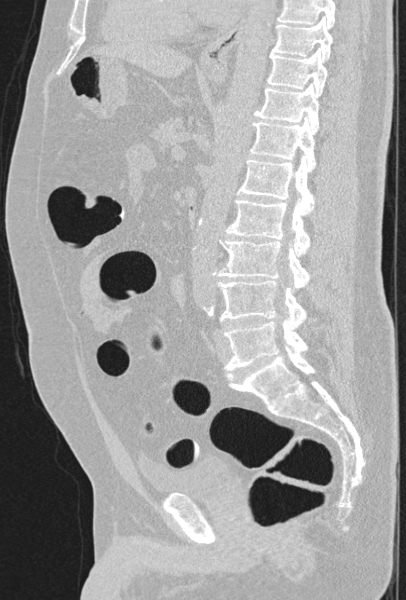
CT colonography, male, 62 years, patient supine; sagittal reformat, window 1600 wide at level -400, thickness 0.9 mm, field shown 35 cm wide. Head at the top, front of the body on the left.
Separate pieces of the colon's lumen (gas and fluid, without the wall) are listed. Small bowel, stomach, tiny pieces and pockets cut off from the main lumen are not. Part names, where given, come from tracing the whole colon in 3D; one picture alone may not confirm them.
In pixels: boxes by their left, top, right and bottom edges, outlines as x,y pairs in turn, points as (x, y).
The plane lies 1 cm left of the midline. 8 separate pieces of colon lumen.
Transverse colon at outline (65,186,75,188,84,196,85,209,91,209,100,196,110,198,124,211,123,218,83,246,62,240,51,221,48,201,56,189): 3.2 cm wide, under 5% fluid, tagged (400 HU), up to 6 mm deep, fluid at (l=118, t=211, r=124, b=219). Sigmoid colon at (l=97, t=340, r=128, b=375): 2.4 cm wide, gas only. Sigmoid colon at (l=100, t=252, r=155, b=298): 3.3 cm wide, filled with gas. Sigmoid colon at (l=167, t=440, r=198, b=467): 1.9 cm wide, fluid fills about 15%, contrast-tagged, about 350 HU, up to 5 mm deep, fluid at (l=193, t=443, r=198, b=457). Sigmoid colon at (l=174, t=381, r=209, b=415): 2.6 cm wide, no fluid. Sigmoid colon near the rectum at outline (232,407,257,413,277,426,291,430,292,435,262,464,248,467,236,456,219,448,211,439,210,429,214,418,223,409,230,410): 4.2 cm wide, filled with gas. Rectum at outline (267,477,281,484,320,493,323,500,319,505,284,521,260,524,255,520,250,492,256,480): 3.5 cm wide, filled with gas. Rectum near the sigmoid colon at outline (303,440,322,444,327,450,332,465,331,477,327,483,314,483,307,479,296,478,279,469,267,470,274,468,289,455,296,443,300,447): 3.1 cm wide, gas only.